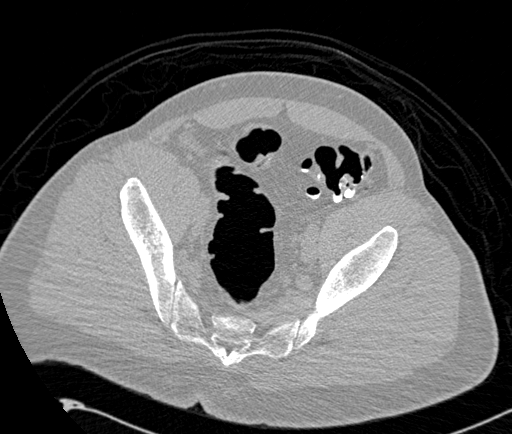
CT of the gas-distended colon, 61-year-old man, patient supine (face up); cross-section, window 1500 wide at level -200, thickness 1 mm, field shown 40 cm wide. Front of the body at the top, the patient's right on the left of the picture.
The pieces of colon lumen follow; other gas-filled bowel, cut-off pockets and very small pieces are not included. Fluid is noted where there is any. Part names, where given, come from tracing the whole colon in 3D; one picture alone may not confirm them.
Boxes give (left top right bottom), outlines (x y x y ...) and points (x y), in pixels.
Height: about 10 cm below the iliac crests. Colon lumen: 4 pieces.
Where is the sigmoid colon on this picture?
Near the midline, outline (255 129 260 129 262 131 272 130 279 136 280 143 275 150 268 151 265 154 258 152 251 161 247 161 241 157 236 146 241 139 247 137), 1.7 cm wide; on the patient's left, (307 187 319 199), 0.9 cm wide, 45% of it is fluid, contrast-tagged, about 720 HU, up to 5 mm deep, fluid at (307 193 319 199); on the patient's left, outline (340 146 346 147 357 154 361 174 358 182 354 182 354 177 348 172 342 174 337 183 341 200 336 202 334 200 335 191 328 187 326 175 316 160 315 152 319 147 331 148 335 153 334 167 338 169 345 158 340 152), 1.5 cm wide, 5% of it is fluid, tagged (1170 HU), up to 8 mm deep, fluid at (334 193 341 202).
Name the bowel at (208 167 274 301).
Rectosigmoid region, 4.6 cm wide.